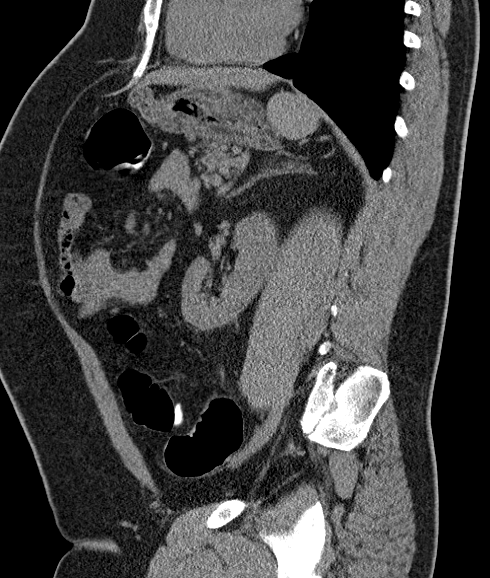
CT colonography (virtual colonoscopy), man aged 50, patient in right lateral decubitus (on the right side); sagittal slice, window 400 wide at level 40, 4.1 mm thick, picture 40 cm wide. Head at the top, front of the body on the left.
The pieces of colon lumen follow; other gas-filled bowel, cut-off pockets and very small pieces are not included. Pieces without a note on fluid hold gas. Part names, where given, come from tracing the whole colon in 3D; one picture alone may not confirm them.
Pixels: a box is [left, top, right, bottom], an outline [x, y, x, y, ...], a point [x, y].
The plane lies 4 cm left of the midline. The open lumen of the colon shows in 5 places.
Transverse colon at [93, 109, 149, 165]: 4.0 cm wide. Sigmoid-descending junction at [109, 317, 137, 341]: 1.6 cm wide. Sigmoid colon at outline [127, 372, 146, 376, 149, 379, 146, 391, 155, 385, 157, 393, 164, 392, 168, 397, 172, 406, 172, 422, 168, 430, 153, 428, 135, 421, 133, 410, 128, 406, 119, 384, 120, 378]: 2.8 cm wide. Sigmoid-descending junction at [129, 336, 142, 348]: 0.9 cm wide. Sigmoid colon at outline [217, 400, 230, 401, 238, 410, 241, 419, 239, 445, 210, 469, 197, 474, 175, 472, 168, 466, 165, 456, 171, 438, 192, 438, 198, 424, 203, 421, 203, 415]: 3.4 cm wide.